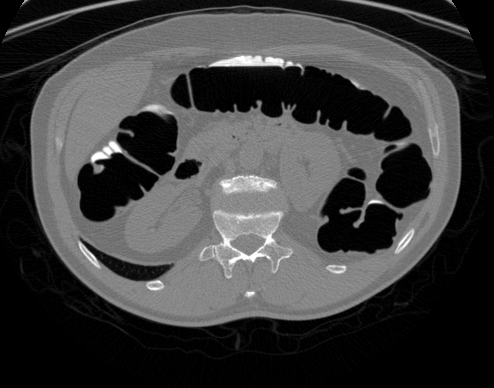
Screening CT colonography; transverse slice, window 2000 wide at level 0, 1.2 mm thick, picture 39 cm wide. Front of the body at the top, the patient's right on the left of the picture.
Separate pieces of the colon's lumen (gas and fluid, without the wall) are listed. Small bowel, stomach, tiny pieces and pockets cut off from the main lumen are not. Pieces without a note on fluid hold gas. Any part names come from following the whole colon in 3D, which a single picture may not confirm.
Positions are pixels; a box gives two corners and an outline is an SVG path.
Position: prone, as the fluid layers on the front side.
Height: about 11 cm above the iliac crests. The open lumen of the colon shows in 7 places.
1. Loop of colon, on the patient's right: outline M109 142L116 143L126 159L157 179L148 190L139 183L142 195L136 199L128 197L124 205H114L110 217L93 220L86 217L80 207L78 176L86 164L92 167L93 175L105 169L103 163L92 162L91 157Z; 3.0 cm wide; 10% of it is fluid, tagged bright, near 1000 HU, up to 16 mm deep, fluid at x1=91 y1=142 x2=121 y2=162.
2. Loop of colon, on the patient's right: x1=117 y1=105 x2=176 y2=174; 3.3 cm wide; about 10% fluid, tagged bright, near 380 HU, up to 10 mm deep, fluid at x1=140 y1=105 x2=172 y2=117.
3. Loop of colon, on the patient's right: outline M180 75L185 76L188 100L190 104L188 107L179 104L172 96V87Z; 1.2 cm wide.
4. Loop of colon, across the midline: outline M237 56L272 57L300 64L301 76L307 66L339 75L358 90L368 91L387 104L383 120L393 107L398 108L410 131L397 139L377 138L373 131L348 130L346 119L335 129L328 118L320 122V109L314 121L302 122L292 114L297 105L288 103L285 107L282 100L277 116L262 111L261 99H256V106L251 105L246 111L238 110L236 103L232 105L233 111L197 108L190 72Z; 3.8 cm wide; 10% of it is fluid, tagged bright, near 830 HU, up to 12 mm deep, fluid at x1=203 y1=56 x2=298 y2=70.
5. Loop of colon, on the patient's left: outline M345 178L361 183L364 190L360 206L348 205L338 209L342 215L360 211L352 222L354 228L365 220L366 209L373 204L384 205L401 214L394 220L395 234L389 246L376 248L373 252L345 251L341 248L328 251L319 244V229L329 221L322 210L335 186Z; 2.6 cm wide; gas, with bright residue at its wall.
6. Loop of colon, on the patient's left: x1=349 y1=168 x2=364 y2=179; 0.7 cm wide.
7. Loop of colon, on the patient's left: x1=376 y1=144 x2=431 y2=207; 3.6 cm wide.
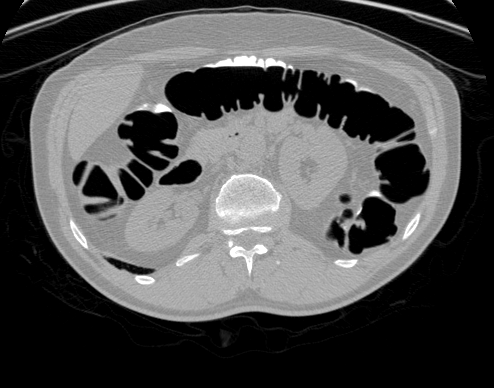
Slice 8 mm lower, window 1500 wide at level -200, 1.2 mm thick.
Colon lumen: 9 pieces.
1. Loop of colon, on the patient's right: x1=73 y1=162 x2=85 y2=183; 0.6 cm wide.
2. Loop of colon, on the patient's right: outline M96 166L99 167L104 173L115 190V199L103 195H88L83 192V188L91 172Z; 1.8 cm wide.
3. Loop of colon, on the patient's right: outline M158 104L166 106L176 122L174 137L159 140L165 145L177 147L174 157L167 156L157 149L146 151L168 162L161 169L152 167L134 154L129 147H132L134 142L129 137H120L118 132L122 124L130 127L133 125V121L126 116L132 114L136 108Z; 2.8 cm wide; fluid fills about 10%, contrast-tagged, about 600 HU, up to 9 mm deep, fluid at x1=136 y1=104 x2=169 y2=114.
4. Loop of colon, on the patient's right: outline M121 170L125 171L142 187L144 192L137 199H133L128 196L121 181Z; 1.3 cm wide.
5. Loop of colon, on the patient's right: outline M133 160L151 172V181L147 186L128 166Z; 1.1 cm wide.
6. Loop of colon, across the midline: outline M241 56L290 65L292 75L298 70V90L305 71L323 74L327 85L337 75L339 84L379 96L413 126L370 142L369 133L361 139L343 129L345 114L331 126L328 113L320 117L318 102L314 115L299 114L294 106L299 93L286 99L283 90L277 110L266 108L259 92L252 107L242 108L237 98L235 110L221 104L214 119L203 111L199 116L181 111L168 99L165 88L176 75Z; 3.3 cm wide; fluid fills about 5%, tagged bright, near 870 HU, up to 12 mm deep, fluid at x1=207 y1=56 x2=292 y2=70.
7. Loop of colon, on the patient's left: x1=330 y1=221 x2=343 y2=245; 0.9 cm wide.
8. Loop of colon, on the patient's left: outline M367 198H377L394 210L392 223L396 229L393 234L385 237L386 241L363 247L360 252H353L349 247V232L353 225L363 231L366 229V222L360 214Z; 2.3 cm wide; gas, with bright residue at its wall.
9. Loop of colon, on the patient's left: x1=375 y1=144 x2=428 y2=202; 3.0 cm wide.
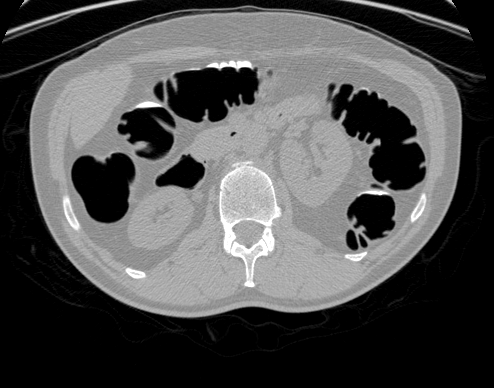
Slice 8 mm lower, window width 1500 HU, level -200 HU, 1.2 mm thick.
Colon lumen: 7 pieces.
1. Loop of colon, on the patient's right: x1=72 y1=153 x2=134 y2=221; 3.7 cm wide.
2. Loop of colon, on the patient's right: outline M143 102L159 104L170 115L174 123L171 125L160 117L151 115L172 136L170 147L155 157L141 156L137 153L152 151L153 148L149 141L141 139L131 142L128 140L131 136L129 132L121 133L118 130L119 125L124 126L128 122L122 116Z; 2.1 cm wide; about 10% fluid, contrast-tagged, about 870 HU, up to 7 mm deep, fluid at x1=132 y1=102 x2=160 y2=110.
3. Loop of colon, on the patient's right: x1=155 y1=83 x2=162 y2=99; 0.6 cm wide.
4. Loop of colon, on the patient's right: x1=167 y1=61 x2=257 y2=121; 3.1 cm wide; about 10% fluid, tagged bright, near 810 HU, up to 9 mm deep, fluid at x1=207 y1=61 x2=252 y2=71.
5. Loop of colon, on the patient's left: outline M343 85L352 87L346 98L348 102L360 91H366L368 96L374 92L379 100L386 101L388 108H396L408 119L415 133L400 142L417 144L423 154L418 168H424V174L419 181L407 188L394 189L389 186L392 182L389 179L375 178L369 162L381 139L374 137L367 142L369 131L362 139L358 130L350 135L343 124L345 108L334 117L333 100Z; 3.0 cm wide.
6. Loop of colon, on the patient's left: x1=347 y1=230 x2=357 y2=248; 0.7 cm wide.
7. Loop of colon, on the patient's left: x1=348 y1=195 x2=394 y2=238; 2.6 cm wide; gas-filled; some tagged residue lies along the wall.